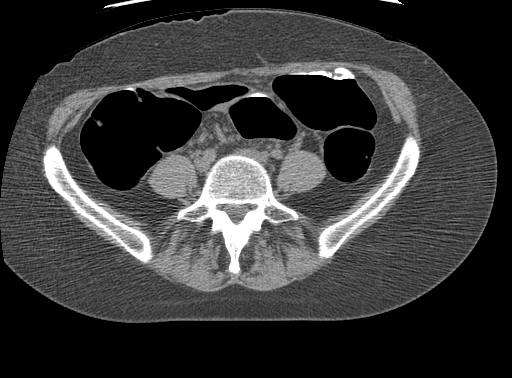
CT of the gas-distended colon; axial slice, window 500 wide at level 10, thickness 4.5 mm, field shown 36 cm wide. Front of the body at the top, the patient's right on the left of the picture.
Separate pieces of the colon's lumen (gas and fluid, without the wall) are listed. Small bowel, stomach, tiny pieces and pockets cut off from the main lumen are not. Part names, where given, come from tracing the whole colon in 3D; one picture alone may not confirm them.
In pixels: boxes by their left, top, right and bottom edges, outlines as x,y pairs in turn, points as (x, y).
The fluid lies against the anterior wall of the bowel, so the patient is prone.
The slice lies about 1 cm below the top of the iliac crests. 5 separate pieces of colon lumen.
| Part | Side | Place | Width | Content |
| --- | --- | --- | --- | --- |
| ascending colon near the cecum | on the patient's right | outline (123,91,131,92,138,104,145,101,141,92,156,99,184,103,198,112,199,120,178,146,165,150,156,142,154,150,159,156,142,174,126,178,133,184,117,188,99,176,81,138,89,120,98,129,104,126,105,121,93,112,109,95) | 4.2 cm | gas only |
| sigmoid colon | near the midline | outline (228,86,242,87,244,90,228,99,218,100,204,109,184,95,172,90,168,90,182,88,191,92,199,92,213,87) | 1.2 cm | no fluid |
| sigmoid colon | near the midline | (l=231, t=93, r=294, b=138) | 2.8 cm | 5% of it is fluid, tagged (310 HU), up to 4 mm deep, fluid at (l=249, t=93, r=266, b=97) |
| transverse colon | on the patient's left | (l=273, t=68, r=375, b=129) | 4.0 cm | fluid fills about 10%, tagged bright, near 410 HU, up to 9 mm deep, fluid at (l=279, t=68, r=353, b=80) |
| sigmoid-descending junction | on the patient's left | (l=325, t=130, r=373, b=180) | 2.8 cm | no fluid |